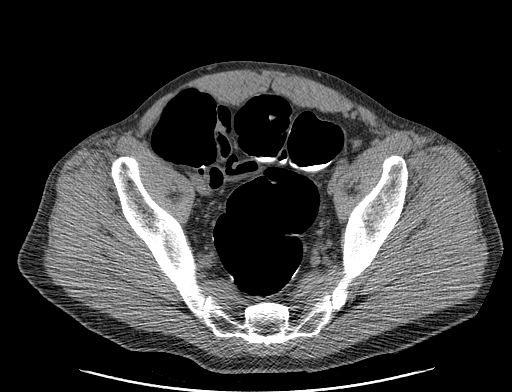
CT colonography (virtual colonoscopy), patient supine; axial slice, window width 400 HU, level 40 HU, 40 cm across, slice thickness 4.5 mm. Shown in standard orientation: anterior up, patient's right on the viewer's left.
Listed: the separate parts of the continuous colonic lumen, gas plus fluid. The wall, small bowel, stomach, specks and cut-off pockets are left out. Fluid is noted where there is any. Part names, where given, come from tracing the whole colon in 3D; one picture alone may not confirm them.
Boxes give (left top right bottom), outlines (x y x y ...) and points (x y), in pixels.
Level: about 11 cm below the iliac crests. The open lumen of the colon shows in 4 places.
1. Cecum, on the patient's right: (152 90 215 166); 4.2 cm wide.
2. Sigmoid colon near the rectum, across the midline: (214 168 318 292); 5.2 cm wide; gas, with bright residue at its wall.
3. Sigmoid colon, near the midline: (235 96 290 160); 2.4 cm wide; a little fluid, contrast-tagged, about 800 HU, up to 5 mm deep, fluid at (256 155 273 160).
4. Sigmoid colon, on the patient's left: (289 112 340 170); 3.6 cm wide; 5% of it is fluid, contrast-tagged, about 960 HU, up to 6 mm deep, fluid at (303 163 326 170).